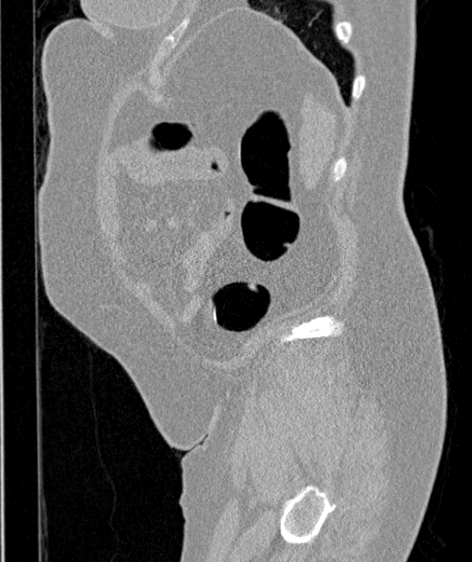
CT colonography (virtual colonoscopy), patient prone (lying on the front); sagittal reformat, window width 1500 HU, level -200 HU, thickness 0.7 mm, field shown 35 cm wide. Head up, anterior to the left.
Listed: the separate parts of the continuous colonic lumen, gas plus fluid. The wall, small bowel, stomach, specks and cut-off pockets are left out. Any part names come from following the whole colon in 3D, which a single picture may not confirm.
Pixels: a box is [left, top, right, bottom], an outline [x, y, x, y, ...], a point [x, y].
The plane lies 13 cm left of the midline. Colon lumen: 4 pieces.
1. Colonic loop: [153, 123, 191, 149]; 1.9 cm wide; no fluid.
2. Colonic loop: [213, 283, 269, 330]; 3.2 cm wide; a trace of fluid.
3. Colonic loop: [241, 112, 289, 200]; 3.4 cm wide; filled with gas.
4. Colonic loop: [242, 202, 298, 260]; 3.4 cm wide; gas-filled, no fluid.